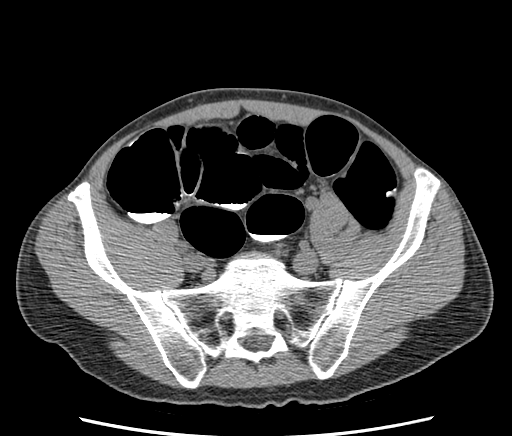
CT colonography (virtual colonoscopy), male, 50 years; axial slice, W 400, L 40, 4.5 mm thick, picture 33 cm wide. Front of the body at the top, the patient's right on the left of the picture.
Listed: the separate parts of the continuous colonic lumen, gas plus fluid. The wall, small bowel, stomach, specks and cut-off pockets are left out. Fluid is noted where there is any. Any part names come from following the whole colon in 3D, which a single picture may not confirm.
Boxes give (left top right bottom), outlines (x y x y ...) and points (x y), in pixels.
Position: supine (lying on the back), as the fluid layers on the posterior side.
Level: about 6 cm below the iliac crests. The open lumen of the colon shows in 7 places.
1. Cecum-ascending junction, on the patient's right: (108 130 178 222); 3.9 cm wide; 10% of it is fluid, tagged (1360 HU), up to 8 mm deep, fluid at (128 210 169 222).
2. Cecum near the ascending colon, on the patient's right: (169 127 182 145); 0.8 cm wide.
3. Sigmoid colon, on the patient's right: (181 208 244 256); 2.9 cm wide.
4. Cecum, near the midline: outline (228 136 236 142 228 154 246 156 259 184 259 188 251 196 250 193 248 198 242 198 244 205 239 208 223 206 214 197 209 201 206 195 202 195 206 192 204 188 207 187 210 176 208 174 204 179 208 164 206 152 210 142 220 142); 2.9 cm wide; about 5% fluid, contrast-tagged, about 980 HU, up to 5 mm deep, fluid at (220 201 244 208).
5. Sigmoid colon, near the midline: (247 195 303 240); 2.8 cm wide; 10% of it is fluid, tagged (1440 HU), up to 5 mm deep, fluid at (252 233 284 240).
6. Sigmoid colon, on the patient's left: (307 116 356 174); 3.0 cm wide.
7. Sigmoid colon near the descending colon, on the patient's left: outline (366 143 381 153 393 174 394 185 383 193 384 198 390 199 392 204 388 217 380 226 370 226 359 220 334 187 336 181 349 177 349 171); 2.7 cm wide.
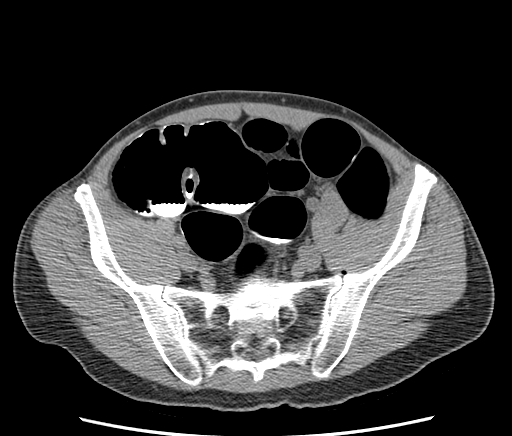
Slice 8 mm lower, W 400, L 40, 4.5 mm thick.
Colon lumen: 5 pieces.
1. Cecum near the ascending colon, on the patient's right: (114 123 266 216); 4.0 cm wide; about 10% fluid, tagged (1300 HU), up to 8 mm deep, fluid at (201 200 251 212) and (154 201 184 216).
2. Sigmoid colon, on the patient's right: (182 212 241 259); 2.9 cm wide.
3. Sigmoid colon, near the midline: (250 197 305 237); 2.6 cm wide; gas, with bright residue at its wall.
4. Sigmoid colon, on the patient's left: (303 120 358 175); 3.3 cm wide.
5. Sigmoid-descending junction, on the patient's left: (338 149 386 213); 2.9 cm wide.
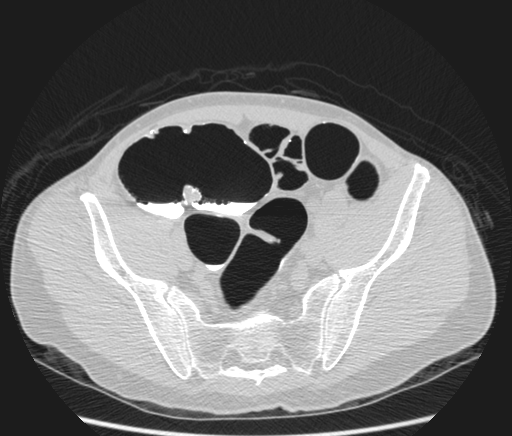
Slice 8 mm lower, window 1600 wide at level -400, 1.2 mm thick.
Colon lumen: 5 pieces.
1. Cecum, on the patient's right: (119 124 271 218); 4.3 cm wide; 10% of it is fluid, contrast-tagged, about 1340 HU, up to 12 mm deep, fluid at (138 200 181 218) and (204 200 254 214).
2. Sigmoid colon, on the patient's right: (185 214 239 269); 2.9 cm wide; about 5% fluid, contrast-tagged, about 970 HU, up to 5 mm deep, fluid at (205 263 222 269).
3. Sigmoid colon, near the midline: outline (279 198 294 199 303 206 304 230 253 295 243 303 231 305 222 289 223 273 247 235 268 244 281 242 279 237 250 225 257 210); 2.7 cm wide.
4. Sigmoid colon, on the patient's left: (305 123 358 179); 3.2 cm wide.
5. Sigmoid-descending junction, on the patient's left: (347 162 377 198); 1.8 cm wide.